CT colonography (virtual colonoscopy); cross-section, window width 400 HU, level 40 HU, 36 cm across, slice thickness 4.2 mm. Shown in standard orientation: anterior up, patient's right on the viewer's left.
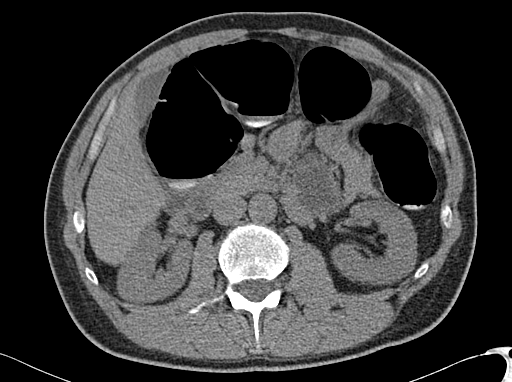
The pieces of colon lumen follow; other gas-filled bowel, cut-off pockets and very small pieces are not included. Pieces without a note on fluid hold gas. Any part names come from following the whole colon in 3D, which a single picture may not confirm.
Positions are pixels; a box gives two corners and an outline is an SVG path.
Position: supine (lying on the back), as the fluid layers on the back side.
Height: about 8 cm above the top of the iliac crests. The open lumen of the colon shows in 5 places.
1. Ascending colon near the hepatic flexure, on the patient's right: outline M182 61L185 67H192L213 92L223 112L235 119L241 129L237 139L226 135L228 143L234 145L231 153L214 170L188 176L196 178L188 183L173 180L180 176L162 174L148 147L157 105L169 102L167 97H160L163 88Z; 5.5 cm wide; under 5% fluid, up to 4 mm deep, fluid at x1=173 y1=178 x2=196 y2=183.
2. Transverse colon running into the hepatic flexure, near the midline: outline M244 42L257 47L274 44L291 65L286 107L282 116L266 128L250 124L245 117L249 114L240 110L242 104L226 97L190 58L208 49L221 50Z; 4.4 cm wide; about 5% fluid, untagged (80 HU), up to 11 mm deep, fluid at x1=245 y1=113 x2=282 y2=128.
3. Transverse colon, on the patient's left: x1=300 y1=48 x2=368 y2=119; 4.2 cm wide.
4. Descending colon, on the patient's left: outline M378 126H380L382 130L372 150L370 151L362 138V134L364 130L368 127L372 129Z; 1.1 cm wide.
5. Descending colon, on the patient's left: x1=374 y1=125 x2=434 y2=209; 3.5 cm wide; fluid fills about 5%, near 110 HU, up to 6 mm deep, fluid at x1=402 y1=202 x2=426 y2=209.